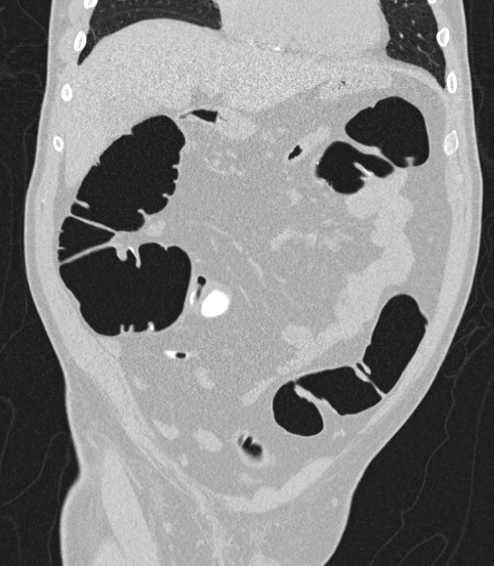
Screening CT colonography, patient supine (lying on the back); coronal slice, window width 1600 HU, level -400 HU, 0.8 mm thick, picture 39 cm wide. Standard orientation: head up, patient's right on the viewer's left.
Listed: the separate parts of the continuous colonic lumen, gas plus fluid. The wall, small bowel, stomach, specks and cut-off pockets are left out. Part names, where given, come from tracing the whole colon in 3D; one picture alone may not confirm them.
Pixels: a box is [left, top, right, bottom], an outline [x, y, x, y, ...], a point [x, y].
10 separate pieces of colon lumen.
Ascending colon, on the patient's right, at outline [68, 217, 112, 232, 113, 234, 107, 241, 82, 249, 60, 260, 58, 252, 66, 248, 59, 245, 59, 237, 60, 233, 64, 231, 62, 226]: 2.3 cm wide, gas only. Stretch from the ascending colon to the cecum, on the patient's right, at [60, 244, 190, 335]: 5.1 cm wide, gas, with bright residue at its wall. Hepatic flexure running into the ascending colon, on the patient's right, at outline [161, 116, 170, 119, 184, 139, 178, 150, 178, 162, 171, 165, 177, 172, 172, 180, 172, 193, 161, 193, 166, 204, 152, 213, 138, 208, 142, 223, 130, 230, 115, 229, 72, 213, 74, 204, 90, 207, 77, 194, 91, 168, 101, 163, 104, 151, 123, 135, 132, 135, 134, 126]: 5.5 cm wide, gas-filled, no fluid. Cecum, near the midline, at [201, 291, 228, 315]: 1.6 cm wide, fluid-filled, almost no gas, tagged (1090 HU). Sigmoid colon, near the midline, at [243, 437, 260, 454]: 0.6 cm wide, no fluid. Sigmoid colon, on the patient's left, at outline [290, 382, 293, 382, 294, 392, 301, 399, 304, 398, 312, 403, 317, 409, 322, 423, 318, 432, 309, 435, 294, 433, 276, 421, 273, 409, 275, 395, 282, 386]: 2.7 cm wide, filled with gas. Sigmoid colon, on the patient's left, at outline [340, 367, 350, 367, 356, 377, 372, 385, 380, 399, 356, 412, 345, 412, 342, 415, 325, 397, 318, 397, 297, 383, 300, 378]: 3.0 cm wide, no fluid. Transverse colon near the left colic (splenic) flexure, on the patient's left, at outline [335, 142, 346, 143, 361, 154, 383, 160, 392, 169, 383, 176, 373, 171, 365, 172, 365, 175, 360, 178, 361, 186, 354, 191, 336, 190, 317, 172, 325, 151]: 3.3 cm wide, a trace of fluid. Left colic (splenic) flexure, on the patient's left, at [346, 97, 428, 166]: 4.2 cm wide, filled with gas. Sigmoid colon near the descending colon, on the patient's left, at outline [400, 295, 406, 295, 413, 299, 426, 321, 423, 324, 423, 335, 413, 354, 395, 383, 387, 392, 384, 392, 361, 370, 357, 363, 367, 375, 372, 373, 370, 367, 363, 360, 366, 349, 372, 343, 372, 336, 383, 308, 392, 298]: 3.7 cm wide, filled with gas.